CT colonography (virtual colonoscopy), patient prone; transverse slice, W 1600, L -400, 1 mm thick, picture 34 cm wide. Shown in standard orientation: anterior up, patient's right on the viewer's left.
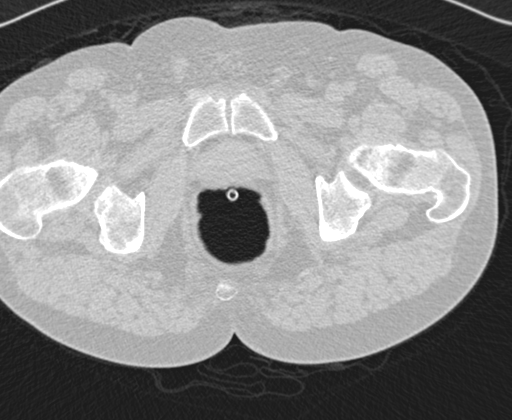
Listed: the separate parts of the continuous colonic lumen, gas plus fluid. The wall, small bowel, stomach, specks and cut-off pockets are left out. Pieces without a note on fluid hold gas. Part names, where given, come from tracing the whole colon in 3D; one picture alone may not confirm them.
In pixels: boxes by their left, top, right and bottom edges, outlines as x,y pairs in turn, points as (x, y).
The slice lies about 17 cm below the iliac crests. Colon lumen: one piece.
1. Rectum, near the midline: (l=199, t=189, r=268, b=262); 3.9 cm wide.